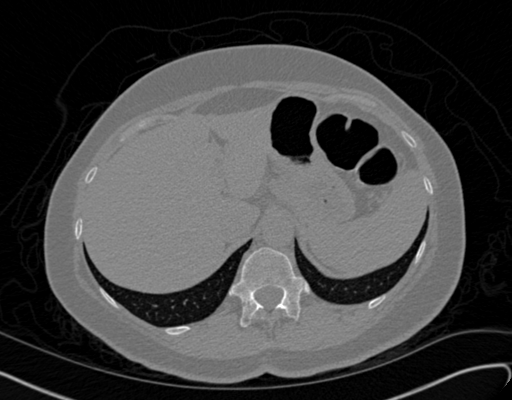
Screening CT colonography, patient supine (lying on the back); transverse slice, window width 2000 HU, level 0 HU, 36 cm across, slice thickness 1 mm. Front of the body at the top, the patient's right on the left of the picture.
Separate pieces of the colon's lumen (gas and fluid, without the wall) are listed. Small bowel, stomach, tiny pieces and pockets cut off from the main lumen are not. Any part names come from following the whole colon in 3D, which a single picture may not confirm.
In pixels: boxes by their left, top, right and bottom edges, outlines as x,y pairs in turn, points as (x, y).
The slice lies about 15 cm above the top of the iliac crests. The open lumen of the colon shows in 2 places.
1. Colon, on the patient's left: (l=316, t=115, r=377, b=169); 2.5 cm wide; gas only.
2. Colon, on the patient's left: (l=360, t=148, r=396, b=184); 2.0 cm wide; gas-filled, no fluid.